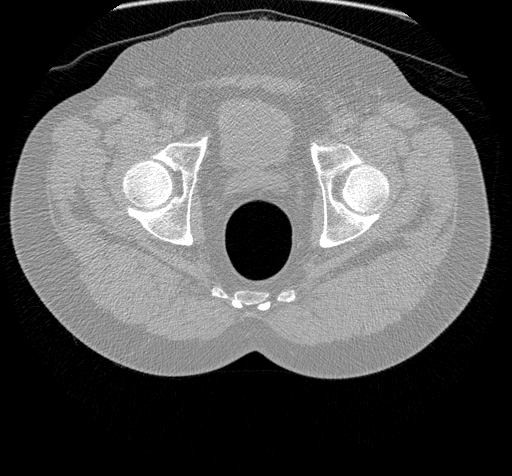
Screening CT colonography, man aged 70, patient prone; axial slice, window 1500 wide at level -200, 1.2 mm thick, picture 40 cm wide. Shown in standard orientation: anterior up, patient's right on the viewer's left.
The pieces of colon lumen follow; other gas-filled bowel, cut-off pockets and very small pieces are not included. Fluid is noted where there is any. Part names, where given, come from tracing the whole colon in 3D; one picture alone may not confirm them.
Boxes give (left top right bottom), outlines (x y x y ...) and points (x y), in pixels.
Height: about 13 cm below the iliac crests. One piece of colon lumen.
1. Rectum, near the midline: (226 201 291 279); 5.1 cm wide.